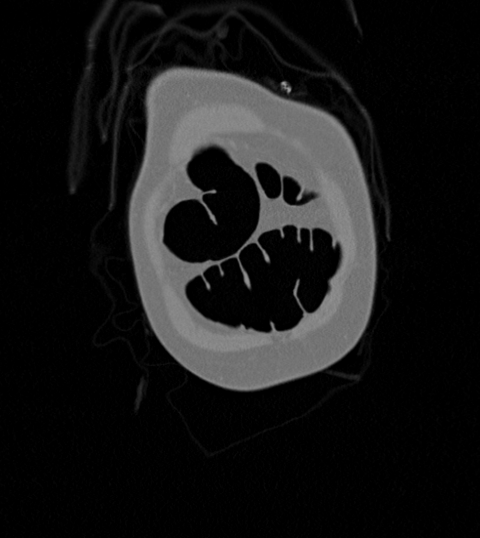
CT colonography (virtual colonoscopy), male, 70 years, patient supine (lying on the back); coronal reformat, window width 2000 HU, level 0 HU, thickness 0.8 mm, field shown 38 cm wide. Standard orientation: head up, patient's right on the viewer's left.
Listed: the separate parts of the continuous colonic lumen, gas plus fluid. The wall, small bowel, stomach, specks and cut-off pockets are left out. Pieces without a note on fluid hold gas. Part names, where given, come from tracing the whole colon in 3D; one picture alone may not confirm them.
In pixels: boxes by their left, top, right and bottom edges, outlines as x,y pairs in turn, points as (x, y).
2 separate pieces of colon lumen.
1. Colon, near the midline: (l=164, t=148, r=259, b=261); 3.9 cm wide.
2. Colon, across the midline: outline (286,225,295,227,298,243,302,240,301,230,308,230,311,252,315,229,330,236,333,249,339,247,336,269,314,310,308,312,300,301,297,278,292,294,302,316,290,328,278,330,270,320,270,329,264,331,204,316,187,296,188,284,199,276,209,291,211,285,204,273,216,265,222,277,221,263,235,258,243,283,250,290,241,251,255,244,269,263,270,257,258,239,274,230,283,239); 3.5 cm wide.